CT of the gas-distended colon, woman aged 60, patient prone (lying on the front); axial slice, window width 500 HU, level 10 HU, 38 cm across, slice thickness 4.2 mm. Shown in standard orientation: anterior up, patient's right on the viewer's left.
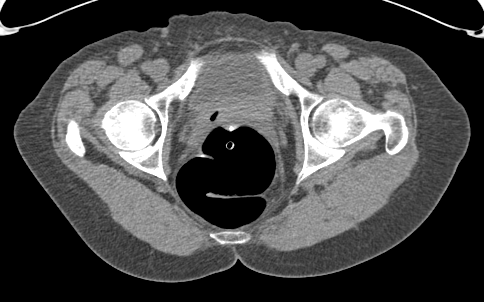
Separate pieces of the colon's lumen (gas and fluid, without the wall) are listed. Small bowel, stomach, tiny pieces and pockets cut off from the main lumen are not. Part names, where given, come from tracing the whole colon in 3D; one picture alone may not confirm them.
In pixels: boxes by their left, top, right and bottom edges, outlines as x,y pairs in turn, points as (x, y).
The slice lies about 13 cm below the top of the iliac crests. One piece of colon lumen.
1. Rectum near the sigmoid colon, across the midline: (l=177, t=129, r=273, b=227); 4.6 cm wide; filled with gas.
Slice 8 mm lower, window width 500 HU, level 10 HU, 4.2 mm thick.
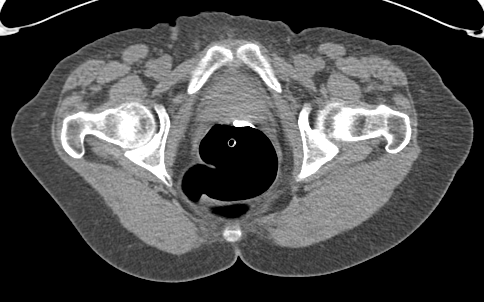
The open lumen of the colon shows in one place.
1. Rectum, across the midline: (l=184, t=125, r=276, b=199); 4.6 cm wide; gas-filled; some tagged residue lies along the wall.
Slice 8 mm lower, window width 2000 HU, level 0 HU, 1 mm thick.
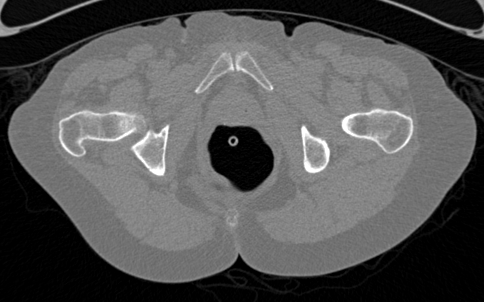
One piece of colon lumen.
1. Rectum, near the midline: (l=208, t=126, r=272, b=190); 4.2 cm wide; gas-filled, no fluid.